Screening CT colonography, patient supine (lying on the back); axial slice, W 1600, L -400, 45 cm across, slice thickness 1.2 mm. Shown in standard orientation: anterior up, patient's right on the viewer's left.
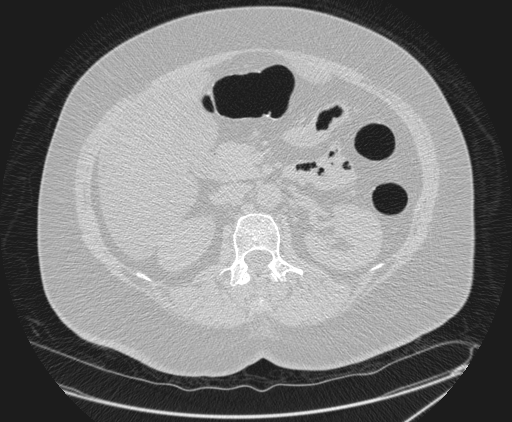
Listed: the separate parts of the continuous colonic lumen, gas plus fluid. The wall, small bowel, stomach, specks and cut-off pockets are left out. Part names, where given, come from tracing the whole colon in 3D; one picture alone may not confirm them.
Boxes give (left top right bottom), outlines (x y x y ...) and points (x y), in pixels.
The slice lies about 9 cm above the top of the iliac crests. 4 separate pieces of colon lumen.
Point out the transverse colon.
On the patient's right, (203 97 212 111), 0.7 cm wide, gas-filled, no fluid; across the midline, (213 65 293 117), 3.7 cm wide, no fluid; on the patient's left, (355 124 394 159), 3.1 cm wide, gas-filled, no fluid.
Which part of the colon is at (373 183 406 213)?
Descending colon, 2.5 cm wide, gas only.